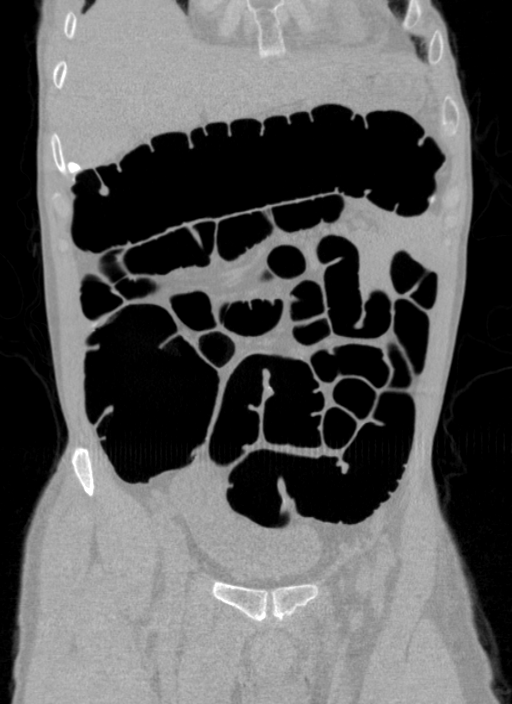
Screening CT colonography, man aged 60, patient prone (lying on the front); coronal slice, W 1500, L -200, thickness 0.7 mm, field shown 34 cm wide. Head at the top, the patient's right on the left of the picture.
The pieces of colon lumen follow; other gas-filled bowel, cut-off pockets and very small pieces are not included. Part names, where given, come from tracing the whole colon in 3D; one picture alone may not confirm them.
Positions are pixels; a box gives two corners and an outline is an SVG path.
4 separate pieces of colon lumen.
1. Transverse colon, across the midline: outline M325 105L347 108L350 120L357 114L366 130L369 113L388 111L406 114L421 127L417 146L430 138L443 156L424 210L402 215L398 202L391 210L374 203L371 188L355 197L335 186L190 219L100 252L74 241L73 187L86 170L97 177V192L107 197L110 189L97 168L114 164L121 173L120 163L130 152L141 145L155 150V137L182 133L192 149V131L207 136L206 126L223 123L230 137L231 124L243 119L259 123L261 137L265 120L284 117L290 125L293 114L305 112L312 123V111Z; 5.2 cm wide; gas only.
2. Cecum near the ascending colon, on the patient's right: x1=85 y1=305 x2=218 y2=481; 6.7 cm wide; gas-filled, no fluid.
3. Sigmoid colon, near the midline: outline M252 355L306 363L317 382L311 392H320L323 398L322 408L309 413L311 417H320L316 426L320 442L317 446H296L266 439L265 404L275 391L270 384L271 372L263 367L260 402L246 406L258 416L256 439L244 443L236 458L221 464L210 454L211 437L228 381L240 363Z; 3.1 cm wide; gas-filled, no fluid.
4. Sigmoid colon, on the patient's left: outline M383 393L408 395L413 404V430L396 486L386 492L388 497L369 515L351 523L302 515L281 474L275 484L280 498L278 514L285 518L280 526H263L230 504L227 493L234 486L230 475L254 451L268 450L309 459L335 457L334 465L346 474L350 465L343 457L358 432L367 423L385 425L374 416Z; 3.7 cm wide; no fluid.